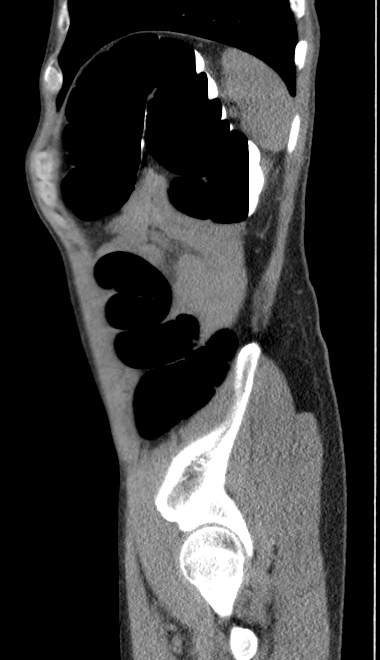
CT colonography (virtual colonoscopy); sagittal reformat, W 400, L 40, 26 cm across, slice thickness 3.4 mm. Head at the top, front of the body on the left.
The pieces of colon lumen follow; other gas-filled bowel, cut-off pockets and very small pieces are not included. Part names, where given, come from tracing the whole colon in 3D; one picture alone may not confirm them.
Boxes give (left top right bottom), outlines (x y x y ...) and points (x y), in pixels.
Position: supine (face up), as the fluid layers on the back side.
The plane lies 11 cm left of the midline. Colon lumen: 4 pieces.
| Part | Place | Width | Content |
| --- | --- | --- | --- |
| stretch from the descending colon to the transverse colon | outline (149 34 158 44 174 40 198 51 203 69 194 74 209 74 217 90 206 99 219 103 213 123 226 122 226 137 234 131 256 146 263 183 252 214 216 220 175 203 174 181 208 186 211 176 172 170 151 150 147 131 157 124 148 124 148 116 154 113 149 109 157 83 143 99 142 153 127 197 108 212 94 203 98 213 91 218 80 217 68 203 65 180 78 164 64 135 68 125 81 125 69 120 71 95 84 90 78 82 99 56 114 60 111 50 122 41) | 4.5 cm | about 5% fluid, tagged bright, near 720 HU, up to 12 mm deep, fluid at (193 50 203 73), (204 74 217 98) and (246 142 263 214) |
| junction of the sigmoid and descending colon | outline (181 362 198 374 212 391 202 403 176 417 162 430 149 431 142 424 138 407 138 394 143 381 150 374) | 3.5 cm | no fluid |
| junction of the sigmoid and descending colon | outline (201 349 206 349 210 351 215 356 221 359 224 363 222 375 215 383 197 368 189 359 193 353) | 1.5 cm | filled with gas |
| junction of the sigmoid and descending colon | (210 334 232 357) | 1.2 cm | gas-filled, no fluid |